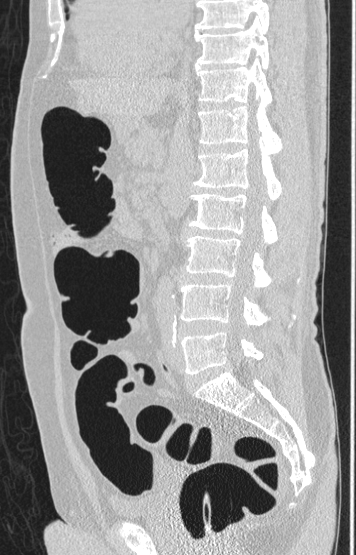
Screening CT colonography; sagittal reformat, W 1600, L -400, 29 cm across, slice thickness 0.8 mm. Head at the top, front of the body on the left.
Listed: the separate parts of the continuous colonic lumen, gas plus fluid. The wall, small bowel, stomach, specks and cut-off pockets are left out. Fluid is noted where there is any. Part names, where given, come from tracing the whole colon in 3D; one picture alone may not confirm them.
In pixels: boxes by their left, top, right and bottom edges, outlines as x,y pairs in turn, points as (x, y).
The fluid lies against the back wall of the bowel, so the patient is supine.
The plane lies in the midline. The open lumen of the colon shows in 10 places.
1. Colonic loop: (l=42, t=107, r=114, b=236); 4.5 cm wide.
2. Colonic loop: (l=54, t=247, r=138, b=343); 5.2 cm wide.
3. Colonic loop: outline (109,355,122,361,126,375,116,381,115,400,106,401,105,405,122,417,130,445,137,445,152,458,160,456,165,464,165,477,159,486,135,495,123,492,103,474,80,433,76,408,79,380); 3.7 cm wide; fluid fills about 5%, untagged (20 HU), up to 16 mm deep, fluid at (l=147, t=456, r=165, b=490).
4. Colonic loop: (l=123, t=382, r=133, b=391); 0.6 cm wide.
5. Colonic loop: (l=137, t=406, r=171, b=442); 2.4 cm wide.
6. Colonic loop: (l=166, t=424, r=191, b=459); 1.7 cm wide.
7. Rectum: outline (217,463,231,464,248,473,273,497,274,502,262,513,254,513,242,505,241,518,232,522,229,519,229,523,217,532,211,524,211,497,205,490,201,500,204,534,195,537,182,518,180,497,183,484,189,475); 3.6 cm wide; gas-filled; some tagged residue lies along the wall.
8. Colonic loop: outline (203,427,206,427,210,433,209,458,204,461,196,463,188,462,187,459,189,458,195,441,197,440,198,434); 1.5 cm wide.
9. Colonic loop: (l=235, t=437, r=274, b=460); 1.8 cm wide.
10. Colonic loop: outline (271,463,285,463,287,466,281,468,285,471,284,475,287,483,280,494,277,494,276,490,263,481,259,475,254,471,259,466); 1.8 cm wide; fluid fills about 40%, untagged (50 HU), up to 11 mm deep, fluid at (l=275, t=463, r=287, b=494).